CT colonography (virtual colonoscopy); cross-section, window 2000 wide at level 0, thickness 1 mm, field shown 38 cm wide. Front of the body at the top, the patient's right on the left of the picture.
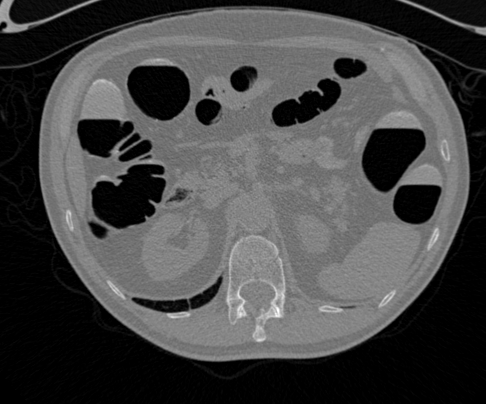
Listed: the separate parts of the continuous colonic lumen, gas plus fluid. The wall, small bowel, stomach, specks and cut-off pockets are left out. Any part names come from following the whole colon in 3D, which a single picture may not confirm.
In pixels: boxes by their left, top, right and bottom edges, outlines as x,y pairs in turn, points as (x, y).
Patient prone (lying on the front): fluid settles along the anterior wall.
The slice lies about 12 cm above the top of the iliac crests. 8 separate pieces of colon lumen.
Colon, on the patient's right, at (l=78, t=82, r=132, b=156): 3.6 cm wide, fluid fills about 50%, near 140 HU, up to 31 mm deep, fluid at (l=80, t=82, r=127, b=121). Colon, on the patient's right, at (l=89, t=223, r=105, b=237): 0.8 cm wide, filled with gas. Colon, on the patient's right, at (l=92, t=165, r=164, b=227): 3.2 cm wide, gas-filled, no fluid. Colon, on the patient's right, at outline (145,140,148,141,150,144,150,148,146,152,127,160,121,160,119,158,121,155,131,148): 0.9 cm wide, no fluid. Colon, on the patient's right, at (l=120, t=134, r=139, b=150): 0.5 cm wide, filled with gas. Colon, on the patient's right, at (l=128, t=58, r=189, b=119): 4.3 cm wide, 10% of it is fluid, near 170 HU, up to 8 mm deep, fluid at (l=138, t=58, r=176, b=67). Colon, on the patient's left, at (l=362, t=111, r=424, b=190): 3.9 cm wide, fluid fills about 20%, near 150 HU, up to 16 mm deep, fluid at (l=375, t=111, r=422, b=130). Colon, on the patient's left, at (l=394, t=164, r=441, b=223): 3.2 cm wide, 30% of it is fluid, near 130 HU, up to 18 mm deep, fluid at (l=402, t=164, r=441, b=186).